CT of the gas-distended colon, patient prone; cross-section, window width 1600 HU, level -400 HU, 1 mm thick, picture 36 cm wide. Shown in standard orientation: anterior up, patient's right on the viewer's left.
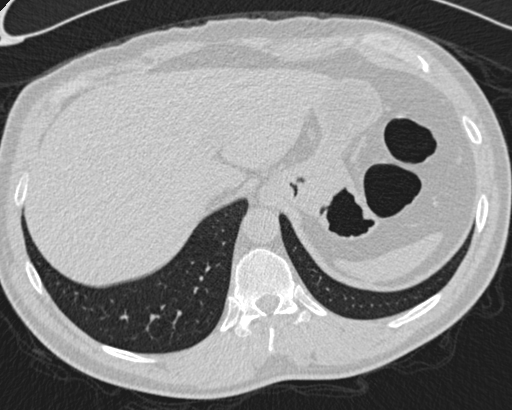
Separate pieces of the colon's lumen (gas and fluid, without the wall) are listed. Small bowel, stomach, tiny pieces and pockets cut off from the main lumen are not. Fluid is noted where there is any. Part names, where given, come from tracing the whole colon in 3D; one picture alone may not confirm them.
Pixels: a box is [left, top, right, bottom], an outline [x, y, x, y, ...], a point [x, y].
The slice lies about 19 cm above the iliac crests. 2 separate pieces of colon lumen.
| Part | Side | Place | Width |
| --- | --- | --- | --- |
| descending colon near the left colic (splenic) flexure | on the patient's left | [364, 165, 420, 216] | 3.2 cm |
| left colic (splenic) flexure | on the patient's left | [385, 119, 435, 162] | 2.7 cm |